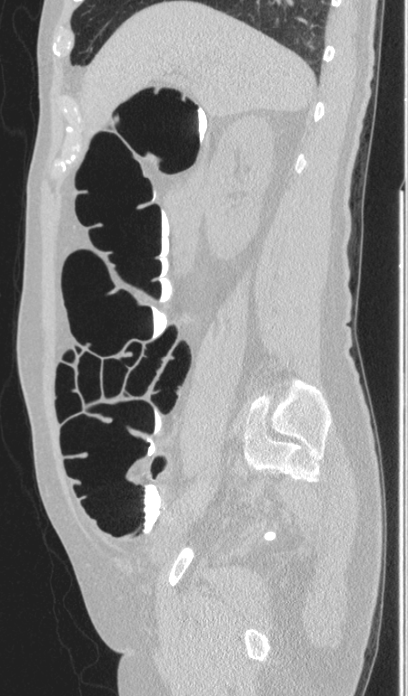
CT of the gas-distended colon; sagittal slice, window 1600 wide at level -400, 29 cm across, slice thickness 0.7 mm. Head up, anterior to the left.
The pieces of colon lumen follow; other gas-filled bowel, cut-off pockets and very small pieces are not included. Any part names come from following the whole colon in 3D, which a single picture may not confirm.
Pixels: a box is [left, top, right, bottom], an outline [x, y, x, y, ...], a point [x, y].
Patient supine (face up): fluid settles along the posterior wall.
The plane lies 6 cm right of the midline. Colon lumen: 4 pieces.
| Part | Place | Width | Content |
| --- | --- | --- | --- |
| loop of colon | [60, 401, 160, 536] | 3.7 cm | about 10% fluid, contrast-tagged, about 1320 HU, up to 18 mm deep, fluid at [152, 410, 160, 433], [144, 439, 154, 454] and [136, 486, 160, 532] |
| loop of colon | outline [82, 250, 100, 258, 106, 267, 113, 285, 106, 295, 123, 290, 139, 307, 153, 307, 163, 314, 166, 325, 157, 336, 129, 338, 110, 355, 90, 349, 90, 341, 81, 344, 77, 340, 71, 331, 62, 274, 68, 256] | 3.8 cm | about 5% fluid, tagged (1140 HU), up to 13 mm deep, fluid at [149, 307, 166, 337] |
| loop of colon | outline [101, 132, 116, 135, 139, 164, 141, 175, 149, 181, 151, 198, 135, 208, 156, 205, 164, 211, 168, 250, 163, 278, 170, 285, 169, 296, 164, 300, 124, 280, 110, 260, 113, 252, 99, 249, 91, 240, 90, 229, 104, 225, 84, 225, 76, 213, 77, 197, 89, 193, 86, 188, 76, 187, 77, 172, 92, 140] | 4.1 cm | fluid fills about 10%, contrast-tagged, about 1040 HU, up to 10 mm deep, fluid at [157, 210, 170, 300] |
| loop of colon | [114, 88, 206, 172] | 4.3 cm | about 5% fluid, tagged (1570 HU), up to 11 mm deep, fluid at [192, 105, 206, 142] |